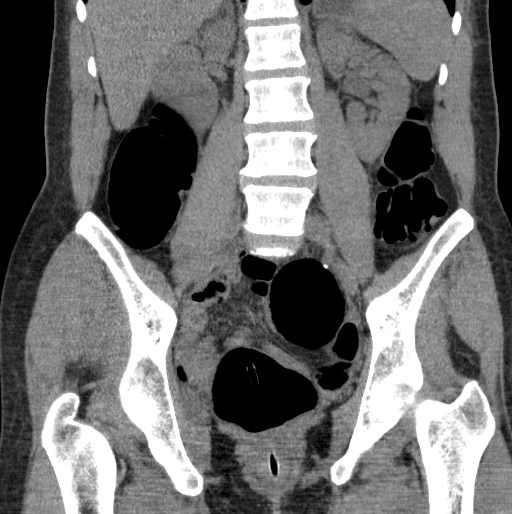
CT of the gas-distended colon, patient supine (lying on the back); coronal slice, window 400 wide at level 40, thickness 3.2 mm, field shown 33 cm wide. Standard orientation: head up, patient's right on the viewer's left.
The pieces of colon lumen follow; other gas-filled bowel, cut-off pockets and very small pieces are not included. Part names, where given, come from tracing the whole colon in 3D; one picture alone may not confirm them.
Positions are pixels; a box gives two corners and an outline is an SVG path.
Colon lumen: 7 pieces.
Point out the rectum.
Near the midline, outline M241 349L260 354L303 378L313 390L312 406L258 429L220 416L215 397L218 374L229 354Z (without the non-lumen island at outline M246 353L257 363L258 366L257 370L261 379L264 395L263 403L261 405L257 402L252 393L246 374L243 370V362Z), 2.8 cm wide, no fluid.
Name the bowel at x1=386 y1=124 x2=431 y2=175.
Descending colon, 2.3 cm wide, gas-filled, no fluid.
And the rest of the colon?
Ascending colon near the right colic (hepatic) flexure, on the patient's right, x1=110 y1=121 x2=193 y2=230, 4.2 cm wide, no fluid.
Ascending colon, on the patient's right, x1=127 y1=236 x2=158 y2=246, 0.7 cm wide, filled with gas.
Upper rectum or lowest sigmoid colon, x1=272 y1=262 x2=341 y2=345, 4.3 cm wide, filled with gas.
Upper rectum or lowest sigmoid colon, x1=308 y1=362 x2=331 y2=375, 0.7 cm wide, both gas and fluid.
Descending colon, on the patient's left, outline M420 181L429 183L432 188L433 205L430 214L427 216L420 215L417 218V229H415L413 223L410 221H400L399 224L404 236L396 237L394 240L388 241L386 239V231L382 221L377 227L378 232L376 231V226L381 212L379 205L380 196L383 195L387 197L385 205L382 208L383 221L394 210L395 192L397 188L405 187L406 201L411 203L417 200L416 187L420 184Z, 1.2 cm wide, gas-filled, no fluid.